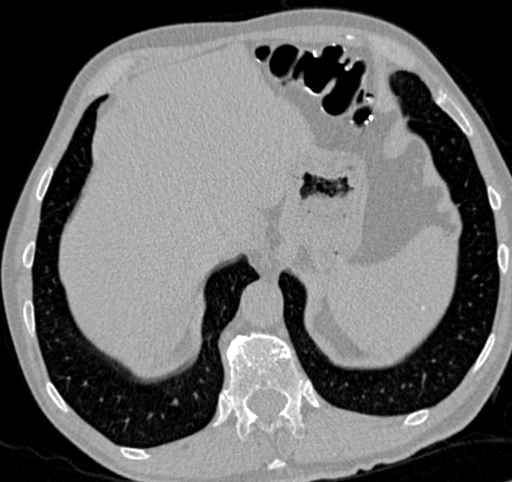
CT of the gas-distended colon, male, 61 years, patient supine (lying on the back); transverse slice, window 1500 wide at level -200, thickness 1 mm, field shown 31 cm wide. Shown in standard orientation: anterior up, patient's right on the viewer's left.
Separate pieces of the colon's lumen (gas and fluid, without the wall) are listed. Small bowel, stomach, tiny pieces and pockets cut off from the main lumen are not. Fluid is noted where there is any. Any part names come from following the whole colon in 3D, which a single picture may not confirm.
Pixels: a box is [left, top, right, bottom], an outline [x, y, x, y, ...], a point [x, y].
Height: about 12 cm above the iliac crests. Colon lumen: 4 pieces.
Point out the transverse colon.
Near the midline, [256, 46, 269, 59], 0.7 cm wide; near the midline, [270, 45, 297, 76], 1.3 cm wide; on the patient's left, outline [331, 46, 339, 46, 342, 50, 337, 59, 339, 64, 348, 59, 343, 66, 346, 72, 352, 69, 356, 62, 363, 65, 358, 86, 348, 105, 342, 112, 336, 114, 329, 113, 323, 106, 323, 99, 336, 85, 335, 76, 331, 77, 318, 92, 305, 83, 302, 70, 295, 78, 293, 76, 295, 66, 306, 52, 314, 58, 319, 58, 324, 49], 1.7 cm wide, gas, with bright residue at its wall; on the patient's left, [353, 108, 370, 124], 0.7 cm wide.
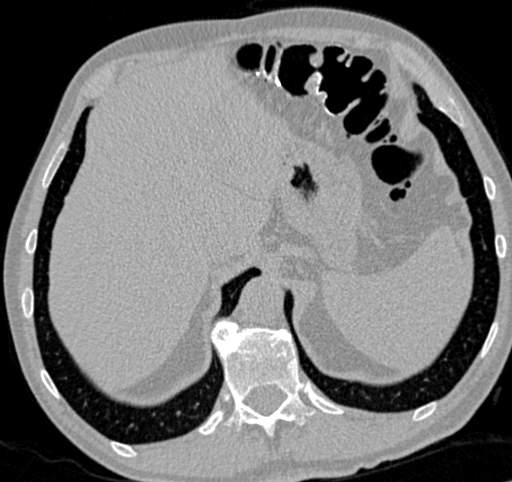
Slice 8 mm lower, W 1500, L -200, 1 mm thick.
6 separate pieces of colon lumen.
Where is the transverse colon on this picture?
Near the midline, [237, 44, 261, 69], 1.3 cm wide; near the midline, [265, 46, 274, 71], 0.5 cm wide; near the midline, [279, 45, 315, 94], 1.8 cm wide, gas, with bright residue at its wall; on the patient's left, outline [327, 47, 343, 50, 335, 57, 339, 63, 348, 55, 344, 62, 346, 68, 351, 66, 354, 57, 364, 57, 370, 61, 371, 66, 360, 77, 361, 82, 367, 82, 377, 70, 384, 76, 383, 87, 378, 91, 379, 95, 385, 95, 384, 103, 358, 133, 347, 131, 344, 119, 360, 103, 361, 98, 354, 98, 335, 113, 326, 105, 328, 93, 320, 90, 324, 77, 318, 69, 324, 63, 324, 50], 2.1 cm wide, gas-filled; some tagged residue lies along the wall.
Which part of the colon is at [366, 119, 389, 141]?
Left colic (splenic) flexure, 0.7 cm wide.
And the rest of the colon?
Left colic (splenic) flexure, on the patient's left, [372, 146, 418, 183], 2.1 cm wide.
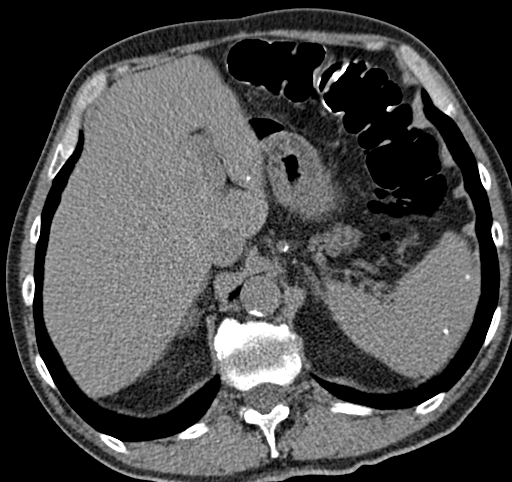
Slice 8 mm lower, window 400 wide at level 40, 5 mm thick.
The open lumen of the colon shows in 2 places.
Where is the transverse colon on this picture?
Near the midline, outline [244, 41, 260, 41, 269, 46, 287, 43, 290, 46, 287, 52, 293, 59, 298, 57, 301, 45, 319, 46, 323, 53, 319, 62, 311, 68, 312, 91, 304, 98, 295, 100, 286, 94, 291, 82, 288, 76, 283, 76, 275, 89, 259, 81, 237, 77, 230, 70, 229, 55, 236, 45], 2.4 cm wide; left colic (splenic) flexure running into the transverse colon, on the patient's left, outline [352, 64, 363, 65, 360, 80, 378, 70, 385, 75, 380, 90, 396, 86, 399, 100, 384, 111, 408, 111, 404, 128, 417, 133, 413, 145, 423, 135, 435, 144, 437, 169, 421, 178, 424, 183, 439, 178, 442, 188, 434, 203, 415, 205, 412, 196, 397, 195, 402, 183, 389, 187, 376, 181, 368, 156, 395, 139, 387, 135, 363, 146, 360, 136, 375, 120, 349, 130, 346, 109, 333, 110, 327, 103, 326, 95], 2.5 cm wide, gas-filled; some tagged residue lies along the wall.